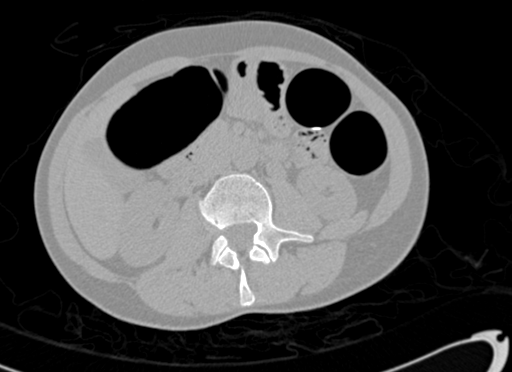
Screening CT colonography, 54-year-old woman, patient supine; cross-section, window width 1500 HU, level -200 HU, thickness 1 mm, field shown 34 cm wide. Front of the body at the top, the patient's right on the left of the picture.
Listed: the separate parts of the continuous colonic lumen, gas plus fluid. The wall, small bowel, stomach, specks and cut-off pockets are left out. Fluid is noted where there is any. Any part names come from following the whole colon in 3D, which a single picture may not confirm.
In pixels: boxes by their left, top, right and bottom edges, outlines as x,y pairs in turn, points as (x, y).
The slice lies about 5 cm above the iliac crests. The open lumen of the colon shows in 4 places.
| Part | Side | Place | Width |
| --- | --- | --- | --- |
| right colic (hepatic) flexure | on the patient's right | outline (191,66,206,69,219,90,222,100,218,114,192,141,149,167,135,167,121,160,107,140,114,114,144,88) | 4.7 cm |
| transverse colon near the right colic (hepatic) flexure | near the midline | (l=214, t=70, r=226, b=91) | 0.5 cm |
| transverse colon | on the patient's left | (l=286, t=69, r=350, b=126) | 3.7 cm |
| descending colon | on the patient's left | (l=330, t=111, r=386, b=174) | 3.6 cm |